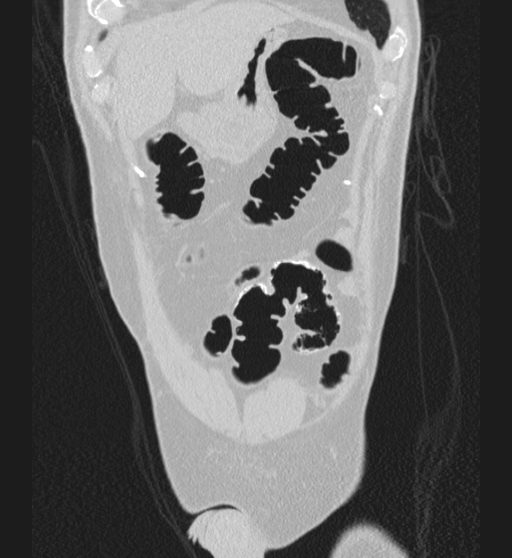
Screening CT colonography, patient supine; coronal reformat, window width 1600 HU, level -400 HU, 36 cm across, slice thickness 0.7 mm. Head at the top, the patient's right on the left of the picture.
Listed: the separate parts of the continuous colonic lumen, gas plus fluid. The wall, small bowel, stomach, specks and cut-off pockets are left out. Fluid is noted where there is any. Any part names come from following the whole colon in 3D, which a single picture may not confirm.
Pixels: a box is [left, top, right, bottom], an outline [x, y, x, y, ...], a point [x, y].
5 separate pieces of colon lumen.
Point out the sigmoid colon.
Near the midline, outline [282, 263, 320, 272, 320, 291, 324, 303, 332, 307, 338, 329, 327, 344, 321, 332, 297, 324, 295, 315, 309, 309, 301, 303, 308, 294, 297, 286, 292, 302, 285, 296, 281, 298, 282, 316, 269, 315, 281, 331, 280, 341, 267, 345, 278, 351, 278, 362, 260, 378, 244, 382, 234, 373, 234, 368, 240, 366, 232, 353, 234, 342, 246, 339, 245, 335, 237, 334, 243, 321, 234, 312, 240, 299, 252, 288, 258, 287, 266, 296, 276, 292, 271, 271], 2.4 cm wide, gas-filled; some tagged residue lies along the wall; on the patient's left, [303, 334, 324, 347], 0.8 cm wide; on the patient's left, [322, 352, 348, 385], 1.2 cm wide.
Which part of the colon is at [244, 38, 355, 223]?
Transverse colon near the splenic flexure, 2.6 cm wide.
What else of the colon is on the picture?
Transverse colon running into the right colic (hepatic) flexure, on the patient's right, outline [167, 133, 174, 134, 185, 143, 178, 150, 180, 155, 189, 147, 194, 151, 196, 157, 186, 165, 198, 163, 202, 171, 197, 177, 203, 179, 202, 185, 188, 192, 191, 195, 202, 192, 203, 195, 197, 212, 190, 218, 181, 218, 174, 212, 163, 211, 164, 206, 158, 201, 163, 195, 157, 189, 161, 165, 152, 160, 148, 146, 149, 143, 155, 145], 2.5 cm wide.